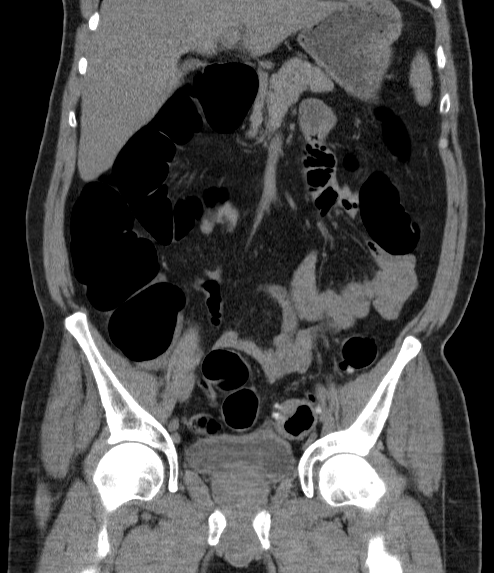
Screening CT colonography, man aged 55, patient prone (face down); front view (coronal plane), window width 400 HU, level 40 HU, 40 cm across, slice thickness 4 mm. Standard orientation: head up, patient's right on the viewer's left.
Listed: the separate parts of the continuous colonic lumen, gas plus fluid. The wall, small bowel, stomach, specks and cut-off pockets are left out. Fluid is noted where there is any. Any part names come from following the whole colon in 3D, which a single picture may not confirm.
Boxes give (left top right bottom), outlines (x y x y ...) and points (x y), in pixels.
14 separate pieces of colon lumen.
1. Ascending colon near the cecum, on the patient's right: (72 184 156 307); 5.0 cm wide.
2. Cecum, on the patient's right: (110 285 181 358); 4.6 cm wide.
3. Transverse colon, on the patient's right: outline (147 128 170 142 173 151 169 159 156 157 166 165 162 180 139 198 129 201 116 175 117 162 131 140); 3.5 cm wide.
4. Transverse colon, on the patient's right: outline (163 187 165 188 163 198 168 201 170 210 170 237 167 243 161 242 153 235 138 218 132 207 134 204 152 197); 2.5 cm wide.
5. Transverse colon, on the patient's right: outline (181 96 185 98 191 110 196 115 198 125 196 129 190 130 190 134 185 140 176 141 168 133 154 124 167 105 175 98); 2.7 cm wide.
6. Transverse colon, on the patient's right: (175 204 192 237); 1.4 cm wide.
7. Hepatic flexure, near the midline: (201 65 256 131); 4.1 cm wide.
8. Sigmoid colon, on the patient's right: (203 351 237 377); 2.0 cm wide.
9. Sigmoid colon, near the midline: (224 391 256 426); 2.3 cm wide.
10. Sigmoid colon, near the midline: (227 366 245 386); 0.8 cm wide.
11. Sigmoid colon, on the patient's left: outline (302 407 306 407 309 410 311 421 309 424 298 431 292 432 287 429 286 424 296 415 298 410); 1.2 cm wide.
12. Sigmoid colon near the descending colon, on the patient's left: (345 339 373 366); 1.8 cm wide.
13. Transverse colon, on the patient's left: (362 178 414 252); 3.0 cm wide.
14. Transverse colon near the splenic flexure, on the patient's left: (388 127 402 147); 1.1 cm wide.